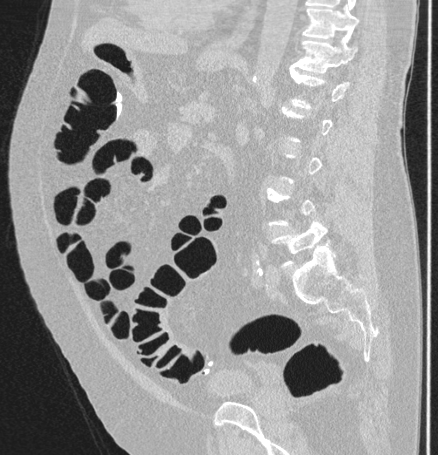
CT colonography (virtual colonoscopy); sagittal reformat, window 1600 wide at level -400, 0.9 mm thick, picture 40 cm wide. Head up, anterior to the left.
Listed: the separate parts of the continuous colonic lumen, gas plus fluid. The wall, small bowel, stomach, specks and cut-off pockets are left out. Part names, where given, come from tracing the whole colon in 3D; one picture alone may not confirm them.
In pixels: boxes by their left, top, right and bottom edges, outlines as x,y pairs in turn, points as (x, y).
The fluid lies against the back wall of the bowel, so the patient is supine.
The plane lies 3 cm left of the midline. Colon lumen: 11 pieces.
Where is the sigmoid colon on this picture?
(l=133, t=309, r=160, b=341), 1.7 cm wide, gas only; outline (145,288,151,289,157,295,165,299,164,306,149,306,135,301,139,298,139,295,145,290), 1.4 cm wide, gas-filled, no fluid; outline (165,333,168,338,165,342,163,342,149,354,141,353,143,350,139,347,140,345,148,343), 1.1 cm wide, gas-filled, no fluid; (l=141, t=357, r=155, b=365), 0.5 cm wide, gas-filled, no fluid; outline (164,265,167,265,172,268,184,282,184,285,176,294,167,294,151,283,151,280,154,278,158,269), 2.2 cm wide, gas-filled, no fluid; outline (175,345,179,349,179,351,168,362,158,367,157,363), 0.7 cm wide, gas only; outline (198,351,204,362,213,363,204,364,200,369,192,373,185,382,181,383,175,376,163,376,161,374,161,372,163,371,170,370,181,356,187,357,188,360,192,363), 1.8 cm wide, fluid fills about 5%, tagged (450 HU), up to 9 mm deep, fluid at (l=204, t=362, r=213, b=364); outline (201,237,210,242,214,250,215,261,204,271,191,277,178,266,174,258,175,255,186,248,195,239), 2.8 cm wide, gas-filled, no fluid.
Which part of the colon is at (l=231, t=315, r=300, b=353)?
Rectosigmoid region, 3.3 cm wide, no fluid.
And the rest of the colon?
Transverse colon, outline (91,70,102,71,111,79,115,91,121,95,121,111,105,129,95,130,98,136,88,146,82,159,67,163,59,159,58,153,62,151,55,146,55,140,62,126,71,131,73,129,64,119,66,113,71,105,78,112,81,109,72,102,82,105,92,102,78,84,81,76), 2.8 cm wide, about 5% fluid, tagged (1010 HU), up to 10 mm deep, fluid at (l=111, t=93, r=121, b=117).
Rectum, (l=284, t=344, r=340, b=396), 3.9 cm wide, gas only.